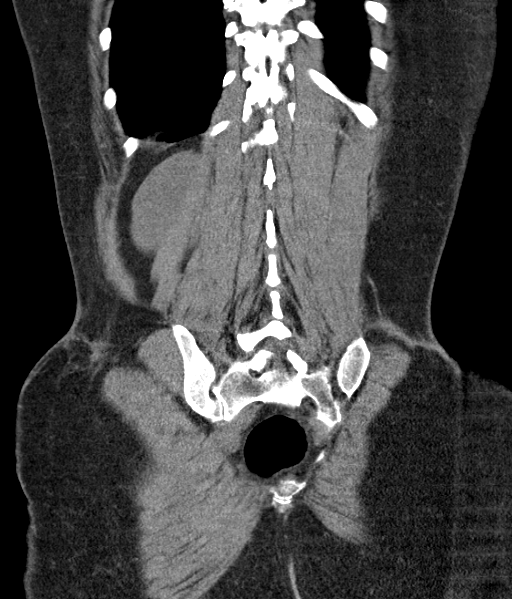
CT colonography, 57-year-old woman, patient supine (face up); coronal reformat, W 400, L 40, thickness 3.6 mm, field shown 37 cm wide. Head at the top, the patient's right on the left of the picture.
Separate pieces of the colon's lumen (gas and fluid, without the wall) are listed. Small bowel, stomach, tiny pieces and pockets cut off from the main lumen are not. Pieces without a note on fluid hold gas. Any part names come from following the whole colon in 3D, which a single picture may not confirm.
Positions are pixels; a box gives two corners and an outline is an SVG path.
One piece of colon lumen.
1. Upper rectum or lowest sigmoid colon, near the midline: x1=246 y1=417 x2=304 y2=472; 3.4 cm wide.